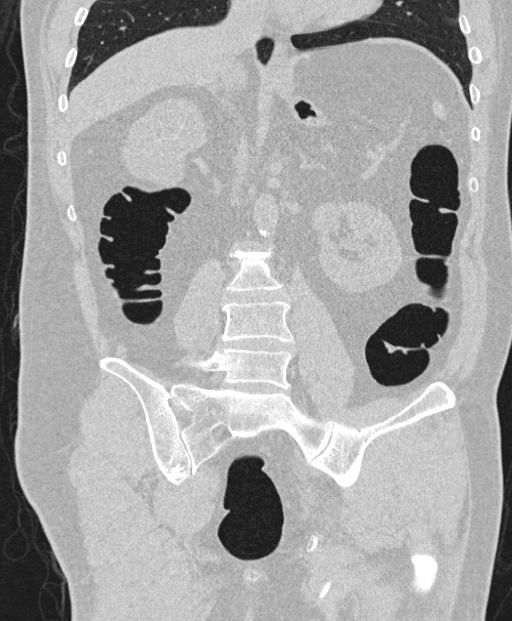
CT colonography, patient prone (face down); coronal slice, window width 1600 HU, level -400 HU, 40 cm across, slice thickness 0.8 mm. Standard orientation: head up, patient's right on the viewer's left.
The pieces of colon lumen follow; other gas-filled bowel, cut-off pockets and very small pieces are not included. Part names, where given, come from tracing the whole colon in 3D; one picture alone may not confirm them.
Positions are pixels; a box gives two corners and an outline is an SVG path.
6 separate pieces of colon lumen.
1. Ascending colon, on the patient's right: outline M127 187L147 194L181 189L189 195L181 212L164 207L173 219L166 222L164 243L154 256L159 267L143 272L159 274V282L144 283L134 289L158 290L159 296L121 297L114 280L106 275L107 268L112 270L115 265L104 262L99 250L101 238L114 240L101 233L102 219L112 218L104 214V208L118 194L131 202L132 198L123 191Z; 4.2 cm wide; gas-filled, no fluid.
2. Ascending colon, on the patient's right: x1=123 y1=301 x2=161 y2=323; 1.7 cm wide; gas-filled, no fluid.
3. Rectum near the sigmoid colon, near the midline: x1=218 y1=457 x2=282 y2=559; 4.4 cm wide; no fluid.
4. Descending colon near the sigmoid colon, on the patient's left: outline M409 304L427 306L434 313L441 308L447 314L446 326L441 335L436 334L437 340L427 347L424 342L419 346H404L382 339L389 354L400 350L407 355L409 350L425 349L428 355L425 368L415 377L404 383L386 385L371 373L366 345L388 319Z; 3.1 cm wide; no fluid.
5. Descending colon, on the patient's left: x1=410 y1=146 x2=459 y2=255; 3.6 cm wide; gas only.
6. Descending colon, on the patient's left: x1=416 y1=258 x2=446 y2=291; 2.0 cm wide; gas-filled, no fluid.